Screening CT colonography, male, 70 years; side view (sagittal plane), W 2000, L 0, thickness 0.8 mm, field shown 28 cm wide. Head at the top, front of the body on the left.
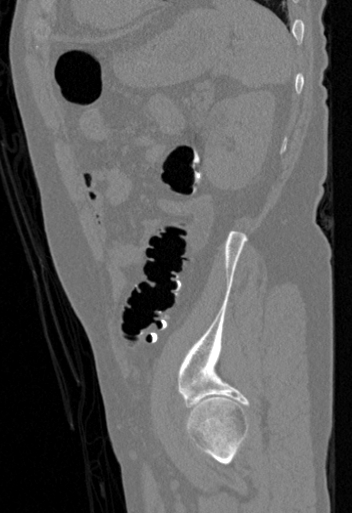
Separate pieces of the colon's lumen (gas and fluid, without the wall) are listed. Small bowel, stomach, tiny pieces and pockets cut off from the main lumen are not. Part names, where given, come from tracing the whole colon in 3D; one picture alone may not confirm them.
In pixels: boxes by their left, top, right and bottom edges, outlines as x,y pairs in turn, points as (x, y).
Patient supine (face up): fluid settles along the posterior wall.
The plane lies 9 cm left of the midline. The open lumen of the colon shows in 3 places.
Transverse colon at (l=55, t=51, r=100, b=103): 3.4 cm wide, gas-filled, no fluid. Junction of the sigmoid and descending colon at outline (167,227,185,232,178,234,185,244,179,256,185,259,181,259,181,269,169,271,174,275,169,277,175,283,169,291,173,302,153,311,159,328,151,322,130,339,122,328,125,307,132,306,128,300,135,289,142,291,141,283,156,286,144,270,148,261,155,261,146,251,154,248,151,238,161,239): 2.1 cm wide, gas-filled; some tagged residue lies along the wall. Descending colon at (l=162, t=146, r=199, b=194): 2.6 cm wide, about 15% fluid, tagged bright, near 430 HU, up to 8 mm deep, fluid at (l=190, t=151, r=199, b=185).